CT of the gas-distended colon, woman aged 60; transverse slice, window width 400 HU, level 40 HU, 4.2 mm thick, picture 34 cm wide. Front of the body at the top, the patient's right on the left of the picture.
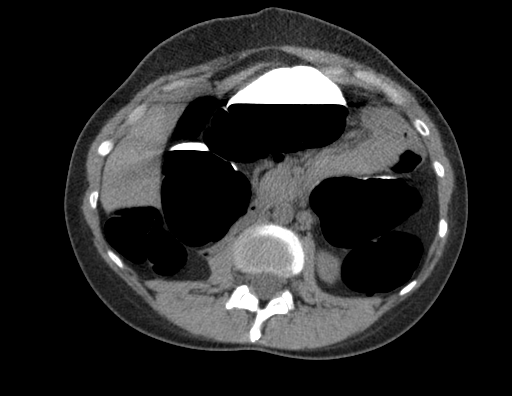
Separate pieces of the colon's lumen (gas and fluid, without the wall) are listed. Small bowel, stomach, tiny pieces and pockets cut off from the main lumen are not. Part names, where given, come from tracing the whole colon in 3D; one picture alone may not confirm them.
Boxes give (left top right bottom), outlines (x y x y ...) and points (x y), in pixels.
Position: prone (face down), as the fluid layers on the front side.
Height: about 9 cm above the top of the iliac crests. 4 separate pieces of colon lumen.
1. Loop of colon, on the patient's right: (163 143 248 244); 4.5 cm wide; about 5% fluid, tagged bright, near 880 HU, up to 7 mm deep, fluid at (171 143 205 152).
2. Loop of colon, across the midline: (205 67 344 159); 4.9 cm wide; about 35% fluid, tagged (910 HU), up to 27 mm deep, fluid at (229 67 343 106).
3. Loop of colon, on the patient's left: (312 179 415 245); 4.2 cm wide; filled with gas.
4. Loop of colon, on the patient's left: (345 234 420 292); 2.9 cm wide; no fluid.